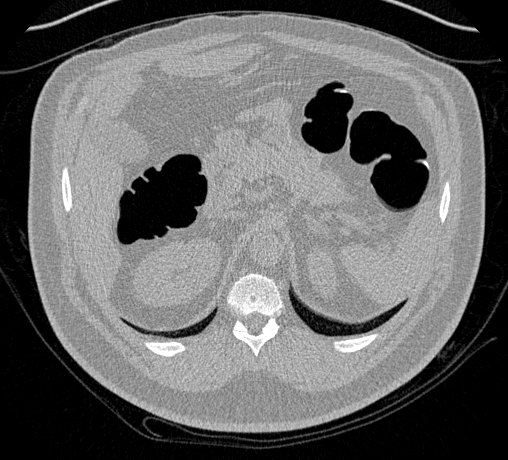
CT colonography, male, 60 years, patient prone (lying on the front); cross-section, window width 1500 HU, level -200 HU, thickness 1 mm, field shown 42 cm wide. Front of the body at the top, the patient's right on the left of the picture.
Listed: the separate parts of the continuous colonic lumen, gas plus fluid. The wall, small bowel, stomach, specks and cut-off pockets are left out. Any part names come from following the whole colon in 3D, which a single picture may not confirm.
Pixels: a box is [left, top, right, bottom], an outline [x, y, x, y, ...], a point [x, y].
Level: about 16 cm above the iliac crests. 3 separate pieces of colon lumen.
1. Transverse colon running into the right colic (hepatic) flexure, on the patient's right: [118, 155, 206, 243]; 4.3 cm wide; gas only.
2. Transverse colon, on the patient's left: [302, 83, 352, 152]; 3.0 cm wide; gas only.
3. Left colic (splenic) flexure running into the transverse colon, on the patient's left: outline [371, 111, 382, 112, 396, 125, 407, 129, 425, 152, 424, 158, 414, 161, 425, 166, 427, 180, 417, 202, 409, 207, 388, 204, 371, 182, 375, 166, 390, 160, 390, 153, 383, 152, 363, 163, 350, 154, 353, 122, 363, 112]; 4.0 cm wide; gas, with bright residue at its wall.